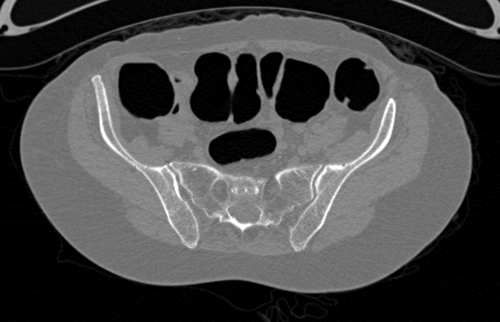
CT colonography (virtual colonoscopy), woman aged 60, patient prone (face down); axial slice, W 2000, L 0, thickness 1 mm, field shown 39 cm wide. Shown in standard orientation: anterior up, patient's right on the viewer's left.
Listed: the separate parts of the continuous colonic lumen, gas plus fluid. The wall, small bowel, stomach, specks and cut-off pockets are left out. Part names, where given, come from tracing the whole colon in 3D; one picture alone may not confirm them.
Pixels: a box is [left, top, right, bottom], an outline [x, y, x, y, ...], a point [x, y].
Level: about 6 cm below the top of the iliac crests. The open lumen of the colon shows in 6 places.
Cecum, on the patient's right, at [119, 64, 173, 118]: 4.0 cm wide, gas only. Transverse colon, near the midline, at [190, 53, 259, 123]: 3.1 cm wide, gas only. Sigmoid colon, near the midline, at [209, 129, 275, 163]: 2.3 cm wide, gas only. Transverse colon, near the midline, at outline [270, 53, 280, 53, 282, 57, 271, 87, 271, 95, 268, 96, 262, 81, 260, 62, 266, 55]: 1.4 cm wide, filled with gas. Transverse colon, on the patient's left, at [276, 59, 329, 121]: 3.7 cm wide, gas only. Sigmoid colon, on the patient's left, at [335, 58, 378, 110]: 2.6 cm wide, gas only.
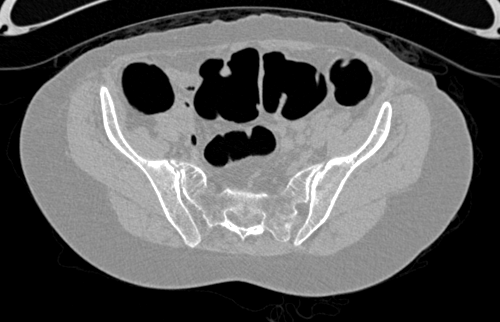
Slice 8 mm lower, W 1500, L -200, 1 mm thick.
Colon lumen: 5 pieces.
Cecum, on the patient's right, at [122, 63, 173, 113]: 3.5 cm wide, filled with gas. Transverse colon, near the midline, at [194, 48, 258, 122]: 3.4 cm wide, gas only. Sigmoid colon, near the midline, at outline [257, 126, 268, 130, 274, 138, 274, 147, 269, 152, 263, 154, 251, 153, 233, 160, 228, 155, 226, 162, 222, 165, 212, 164, 205, 157, 207, 145, 216, 136, 223, 137, 230, 132, 243, 132, 249, 139, 253, 128]: 2.0 cm wide, no fluid. Transverse colon, on the patient's left, at [263, 52, 326, 119]: 2.7 cm wide, gas-filled, no fluid. Sigmoid colon, on the patient's left, at [330, 59, 371, 105]: 2.7 cm wide, no fluid.
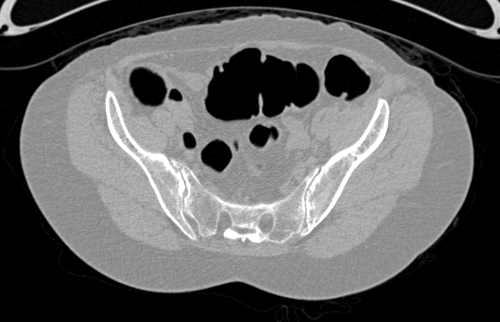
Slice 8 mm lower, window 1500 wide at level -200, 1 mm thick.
Colon lumen: 5 pieces.
Cecum, on the patient's right, at [130, 68, 165, 104]: 2.3 cm wide, no fluid. Sigmoid colon, near the midline, at [202, 140, 231, 170]: 2.1 cm wide, no fluid. Transverse colon, across the midline, at [206, 48, 318, 119]: 3.8 cm wide, filled with gas. Sigmoid colon, near the midline, at outline [258, 125, 268, 129, 273, 127, 277, 134, 276, 137, 275, 138, 273, 134, 270, 132, 263, 145, 253, 143, 250, 139, 250, 135, 253, 129]: 1.3 cm wide, filled with gas. Sigmoid colon, on the patient's left, at [325, 55, 369, 99]: 2.6 cm wide, gas-filled, no fluid.